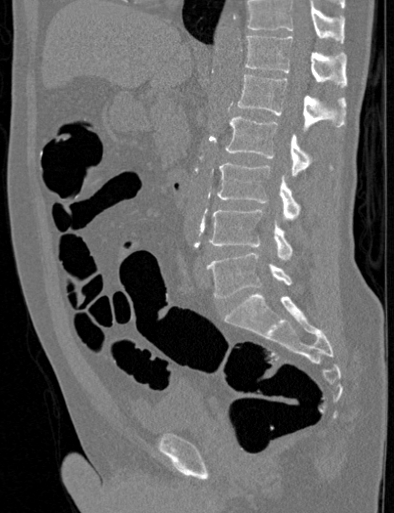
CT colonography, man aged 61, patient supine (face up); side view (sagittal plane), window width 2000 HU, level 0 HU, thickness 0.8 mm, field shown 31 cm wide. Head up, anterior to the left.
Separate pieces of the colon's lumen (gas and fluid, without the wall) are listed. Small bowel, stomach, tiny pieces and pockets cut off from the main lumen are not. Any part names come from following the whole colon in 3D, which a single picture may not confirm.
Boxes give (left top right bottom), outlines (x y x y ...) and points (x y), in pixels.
The plane lies in the midline. Colon lumen: 4 pieces.
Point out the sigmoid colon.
Outline (121 341 134 344 133 347 140 351 147 350 150 353 148 358 152 361 157 357 167 362 165 369 169 374 165 387 162 389 152 388 148 382 138 381 133 374 129 374 117 364 112 347 115 343), 2.0 cm wide, filled with gas; outline (137 251 146 251 155 258 165 288 166 304 156 311 156 319 162 319 172 307 188 309 207 319 223 337 227 347 212 372 177 363 138 330 134 302 120 278 121 264), 4.0 cm wide, no fluid.
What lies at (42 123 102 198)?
Transverse colon, 3.4 cm wide, gas-filled, no fluid.
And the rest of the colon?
Rectum near the sigmoid colon, outline (245 342 263 348 263 359 270 365 256 379 257 383 270 379 284 365 293 366 317 386 321 392 318 403 326 405 315 423 270 438 257 452 247 451 240 444 230 417 232 403 243 398 288 405 300 402 296 397 264 394 259 388 238 390 228 383 224 371 228 358 233 348 241 347 237 344), 3.4 cm wide, under 5% fluid, up to 8 mm deep, fluid at (317 404 326 413).